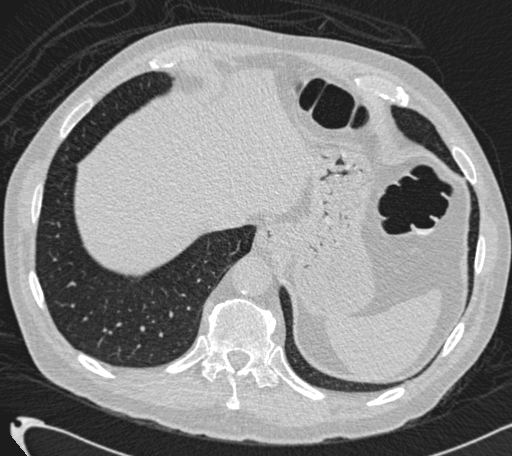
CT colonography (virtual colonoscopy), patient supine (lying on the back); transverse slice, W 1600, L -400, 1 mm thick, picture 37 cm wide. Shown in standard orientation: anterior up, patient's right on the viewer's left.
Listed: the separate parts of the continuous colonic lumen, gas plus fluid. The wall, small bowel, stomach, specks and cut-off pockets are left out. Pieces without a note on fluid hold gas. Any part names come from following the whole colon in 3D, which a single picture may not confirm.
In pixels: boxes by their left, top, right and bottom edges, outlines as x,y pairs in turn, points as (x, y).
Level: about 18 cm above the iliac crests. 4 separate pieces of colon lumen.
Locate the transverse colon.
On the patient's left, outline (315,79,322,80,324,84,312,104,307,109,304,109,300,104,300,96,307,85,312,80), 1.1 cm wide; on the patient's left, (l=313, t=85, r=353, b=127), 2.5 cm wide; on the patient's left, (l=352, t=107, r=366, b=127), 0.7 cm wide.
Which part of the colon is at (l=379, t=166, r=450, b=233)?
Splenic flexure, 3.0 cm wide.